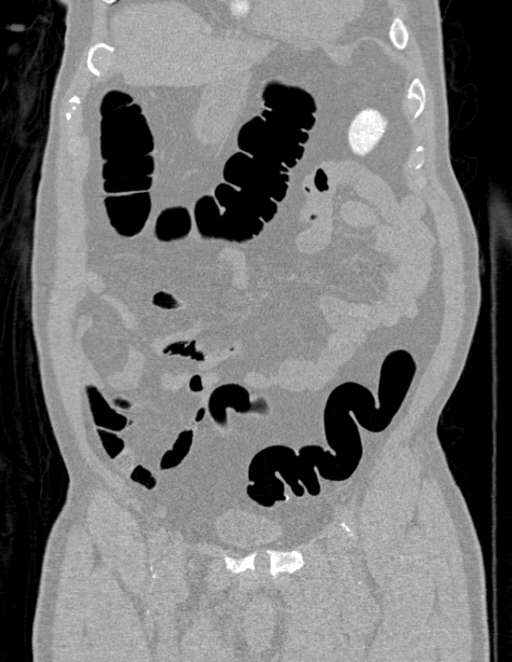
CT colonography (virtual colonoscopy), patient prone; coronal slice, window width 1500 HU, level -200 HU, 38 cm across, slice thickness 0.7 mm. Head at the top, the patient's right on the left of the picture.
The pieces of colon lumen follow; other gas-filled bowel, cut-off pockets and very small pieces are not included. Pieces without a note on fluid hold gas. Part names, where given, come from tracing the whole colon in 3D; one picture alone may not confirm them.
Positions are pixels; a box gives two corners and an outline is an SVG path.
7 separate pieces of colon lumen.
1. Colon, on the patient's right: x1=101 y1=92 x2=152 y2=191; 3.6 cm wide.
2. Colon, on the patient's right: x1=105 y1=192 x2=150 y2=235; 2.7 cm wide.
3. Colon, on the patient's right: x1=156 y1=208 x2=190 y2=239; 2.1 cm wide.
4. Colon, across the midline: outline M270 84L301 89L315 108L311 126L299 128L307 135L297 142L300 157L292 166L280 162L287 170H279L287 176L284 195L279 201L268 197L275 211L266 221L258 217L262 225L256 234L240 241L205 235L196 204L211 197L221 217L226 207L215 194L218 185L242 189L225 179L224 168L236 153L254 156L240 148L239 133L257 116L267 120L263 112L273 109L263 94Z; 3.2 cm wide.
5. Colon, near the midline: outline M225 385H237L243 388L247 392L250 407L244 411H237L230 405H227L224 409L225 416L223 421L220 422L212 415L209 403L214 390Z; 1.6 cm wide.
6. Colon, on the patient's left: outline M397 350L410 356L414 371L387 425L370 430L359 423L352 410L347 412L361 446L360 457L349 476L339 480L325 478L314 465L318 492L311 494L298 478L303 492L297 495L276 469L273 474L283 485L284 498L266 506L252 498L247 488L255 482L249 478V467L255 455L267 447H288L298 456L302 447L319 446L332 456L337 454L328 442L324 417L332 391L345 383L360 385L370 392L373 407L378 410L382 366L387 356Z; 2.4 cm wide.
7. Colon, on the patient's left: x1=348 y1=110 x2=386 y2=153; 2.4 cm wide; fluid-filled, almost no gas, contrast-tagged, about 470 HU.